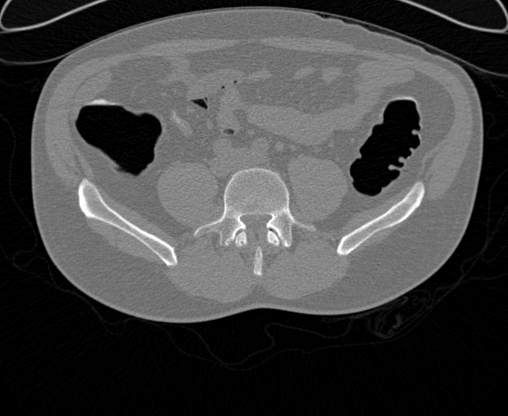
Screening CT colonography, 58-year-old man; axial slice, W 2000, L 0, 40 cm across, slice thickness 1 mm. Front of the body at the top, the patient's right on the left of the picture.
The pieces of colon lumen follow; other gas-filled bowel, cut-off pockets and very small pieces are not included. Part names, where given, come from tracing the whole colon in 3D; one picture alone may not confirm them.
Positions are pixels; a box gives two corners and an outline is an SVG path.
Patient prone (lying on the front): fluid settles along the anterior wall.
The slice lies about 2 cm below the top of the iliac crests. The open lumen of the colon shows in 2 places.
1. Cecum, on the patient's right: outline M97 100L113 102L136 116L151 115L158 121L160 132L153 144V157L138 173L122 169L78 130L76 122L81 109L87 102Z; 3.9 cm wide; a little fluid, tagged bright, near 450 HU, up to 5 mm deep, fluid at x1=86 y1=100 x2=114 y2=105.
2. Junction of the sigmoid and descending colon, on the patient's left: outline M401 100L414 103L419 128H413L410 132L417 136L418 144L408 148L410 153L406 157L400 155L397 158L401 166L388 164L390 171H398L395 178L373 195L361 192L353 184L351 166L362 157L360 149L373 128L384 122L387 106Z; 2.9 cm wide; gas-filled; some tagged residue lies along the wall.
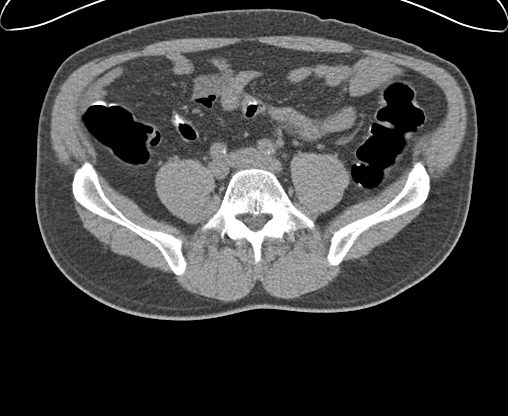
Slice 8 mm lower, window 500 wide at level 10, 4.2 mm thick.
Colon lumen: 4 pieces.
1. Cecum, on the patient's right: outline M98 102L112 104L113 107L122 109L130 115L134 125L146 127L140 142L147 155L142 162H132L119 156L115 147L103 141L90 127L86 117L87 112Z; 2.9 cm wide; a little fluid, tagged bright, near 380 HU, up to 4 mm deep, fluid at x1=96 y1=102 x2=109 y2=106.
2. Junction of the sigmoid and descending colon, on the patient's left: x1=353 y1=167 x2=379 y2=186; 1.4 cm wide; gas only.
3. Junction of the sigmoid and descending colon, on the patient's left: outline M376 124L398 133L402 141L392 160L384 166L375 165L357 155V151L370 138L373 139L376 136L372 131L373 125Z; 2.3 cm wide; gas-filled, no fluid.
4. Junction of the sigmoid and descending colon, on the patient's left: outline M394 87L407 88L412 92L411 97L407 100L415 109L421 112L423 118L420 123L414 124L410 128L403 129L389 119L378 118L379 112L386 109L389 105L386 94Z; 2.0 cm wide; no fluid.
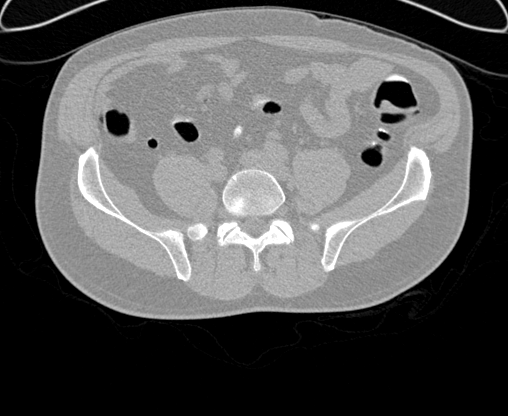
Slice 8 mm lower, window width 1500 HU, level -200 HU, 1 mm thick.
The open lumen of the colon shows in 4 places.
1. Cecum, on the patient's right: x1=106 y1=110 x2=128 y2=134; 1.6 cm wide; gas only.
2. Junction of the sigmoid and descending colon, on the patient's left: x1=362 y1=149 x2=381 y2=165; 1.2 cm wide; no fluid.
3. Sigmoid colon near the descending colon, on the patient's left: x1=375 y1=82 x2=415 y2=107; 1.8 cm wide; gas, with bright residue at its wall.
4. Junction of the sigmoid and descending colon, on the patient's left: x1=381 y1=114 x2=403 y2=122; 0.7 cm wide; no fluid.